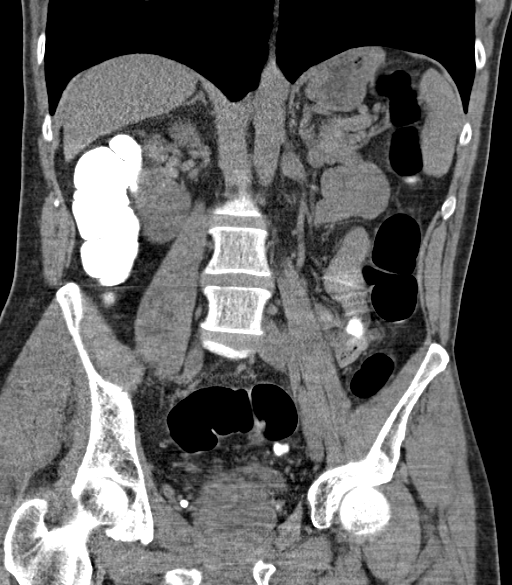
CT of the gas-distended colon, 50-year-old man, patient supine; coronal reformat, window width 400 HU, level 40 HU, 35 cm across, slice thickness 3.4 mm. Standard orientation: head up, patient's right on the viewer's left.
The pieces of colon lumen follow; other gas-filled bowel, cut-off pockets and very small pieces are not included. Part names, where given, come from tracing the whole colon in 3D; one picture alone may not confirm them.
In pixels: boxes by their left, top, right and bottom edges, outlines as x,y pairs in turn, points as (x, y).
8 separate pieces of colon lumen.
1. Right colic (hepatic) flexure running into the ascending colon, on the patient's right: (l=74, t=135, r=138, b=284); 3.7 cm wide; fluid-filled, almost no gas, contrast-tagged, about 920 HU.
2. Sigmoid colon, on the patient's right: (l=168, t=388, r=250, b=450); 2.8 cm wide; no fluid.
3. Sigmoid colon near the rectum, near the midline: (l=253, t=385, r=295, b=437); 2.0 cm wide; no fluid.
4. Sigmoid colon near the descending colon, on the patient's left: outline (376,355,383,355,388,358,391,363,389,373,382,383,371,393,366,395,355,393,352,387,353,379,357,372,363,369,364,364,369,358); 1.7 cm wide; filled with gas.
5. Sigmoid-descending junction, on the patient's left: (l=366, t=270, r=415, b=319); 2.8 cm wide; gas only.
6. Descending colon, on the patient's left: (l=374, t=215, r=418, b=272); 2.9 cm wide; gas only.
7. Descending colon running into the splenic flexure, on the patient's left: outline (393,74,399,74,405,77,405,89,410,91,413,95,412,103,415,107,415,118,411,122,397,122,394,115,394,98,389,92,382,89,382,85,386,78); 1.5 cm wide; a trace of fluid.
8. Descending colon near the splenic flexure, on the patient's left: (l=392, t=130, r=419, b=172); 1.8 cm wide; gas-filled, no fluid.